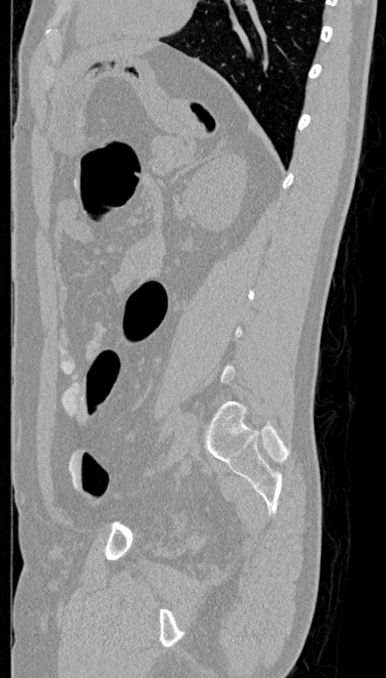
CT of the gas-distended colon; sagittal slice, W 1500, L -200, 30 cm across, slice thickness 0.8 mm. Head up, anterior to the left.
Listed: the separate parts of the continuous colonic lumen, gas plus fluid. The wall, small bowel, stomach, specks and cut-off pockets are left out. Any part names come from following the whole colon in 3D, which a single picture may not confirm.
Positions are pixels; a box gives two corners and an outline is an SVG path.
Patient prone: fluid settles along the anterior wall.
The plane lies 5 cm left of the midline. Colon lumen: 4 pieces.
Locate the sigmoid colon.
x1=69 y1=453 x2=108 y2=495, 2.4 cm wide, fluid fills about 35%, about 200 HU, up to 11 mm deep, fluid at x1=69 y1=454 x2=82 y2=489; outline M107 350L114 352L118 358L119 367L115 380L105 397L94 407L95 409L91 413L86 411L88 417L80 419L79 416L83 408L79 392L83 385H87V375L96 358L100 353Z, 2.1 cm wide, about 15% fluid, near 100 HU, up to 8 mm deep, fluid at x1=79 y1=386 x2=88 y2=419; x1=123 y1=282 x2=166 y2=340, 3.1 cm wide, filled with gas.
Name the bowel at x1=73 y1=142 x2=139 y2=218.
Transverse colon, 4.2 cm wide, about 5% fluid, up to 6 mm deep, fluid at x1=73 y1=171 x2=80 y2=193.